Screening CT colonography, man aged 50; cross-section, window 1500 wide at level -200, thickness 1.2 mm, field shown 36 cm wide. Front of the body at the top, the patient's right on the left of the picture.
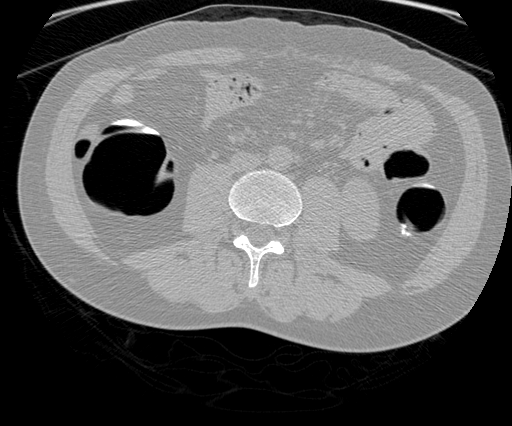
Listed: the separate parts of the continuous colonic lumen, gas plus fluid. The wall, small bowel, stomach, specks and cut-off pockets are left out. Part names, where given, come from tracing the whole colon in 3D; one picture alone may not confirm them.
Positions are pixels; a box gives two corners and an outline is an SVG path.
Patient prone (lying on the front): fluid settles along the front wall.
Level: about 4 cm above the top of the iliac crests. 2 separate pieces of colon lumen.
1. Colon, on the patient's right: x1=83 y1=119 x2=173 y2=214; 4.6 cm wide; fluid fills about 5%, tagged bright, near 670 HU, up to 12 mm deep, fluid at x1=112 y1=119 x2=158 y2=136.
2. Colon, on the patient's left: x1=397 y1=183 x2=443 y2=230; 2.7 cm wide; 5% of it is fluid, contrast-tagged, about 230 HU, up to 5 mm deep, fluid at x1=413 y1=183 x2=434 y2=189.